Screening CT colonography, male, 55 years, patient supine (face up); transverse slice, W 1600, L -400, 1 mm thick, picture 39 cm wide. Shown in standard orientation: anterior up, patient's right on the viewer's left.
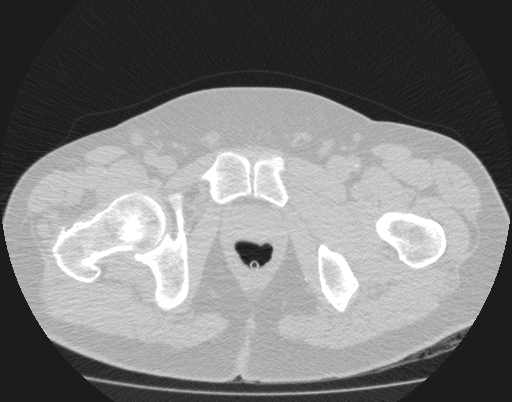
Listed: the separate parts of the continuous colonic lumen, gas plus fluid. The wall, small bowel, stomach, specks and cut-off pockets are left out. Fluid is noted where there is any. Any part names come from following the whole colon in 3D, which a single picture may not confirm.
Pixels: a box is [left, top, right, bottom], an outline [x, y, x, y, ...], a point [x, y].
The slice lies about 18 cm below the top of the iliac crests. The open lumen of the colon shows in one place.
1. Rectum, near the midline: [236, 243, 271, 264]; 1.2 cm wide.